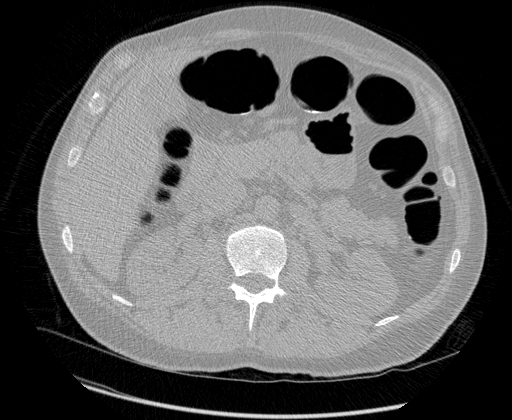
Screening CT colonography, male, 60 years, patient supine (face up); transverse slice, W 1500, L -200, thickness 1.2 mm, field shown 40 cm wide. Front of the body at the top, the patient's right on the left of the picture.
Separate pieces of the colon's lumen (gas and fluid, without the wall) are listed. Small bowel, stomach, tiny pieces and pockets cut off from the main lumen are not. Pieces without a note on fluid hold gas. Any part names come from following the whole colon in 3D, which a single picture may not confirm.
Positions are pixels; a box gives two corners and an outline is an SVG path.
Height: about 8 cm above the top of the iliac crests. 9 separate pieces of colon lumen.
1. Hepatic flexure, on the patient's right: x1=162 y1=166 x2=178 y2=185; 0.9 cm wide.
2. Transverse colon near the hepatic flexure, on the patient's right: x1=164 y1=129 x2=189 y2=157; 1.4 cm wide.
3. Transverse colon, near the midline: x1=181 y1=49 x2=278 y2=112; 4.7 cm wide.
4. Transverse colon, on the patient's left: x1=291 y1=57 x2=349 y2=110; 3.9 cm wide.
5. Transverse colon near the left colic (splenic) flexure, on the patient's left: x1=356 y1=76 x2=414 y2=124; 3.3 cm wide.
6. Descending colon, on the patient's left: x1=369 y1=136 x2=426 y2=187; 3.0 cm wide.
7. Descending colon, on the patient's left: x1=405 y1=188 x2=432 y2=200; 0.9 cm wide.
8. Descending colon, on the patient's left: x1=405 y1=201 x2=439 y2=243; 2.5 cm wide.
9. Descending colon, on the patient's left: x1=422 y1=173 x2=436 y2=183; 0.9 cm wide.